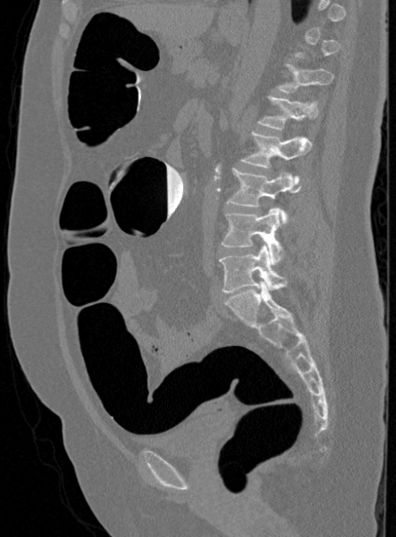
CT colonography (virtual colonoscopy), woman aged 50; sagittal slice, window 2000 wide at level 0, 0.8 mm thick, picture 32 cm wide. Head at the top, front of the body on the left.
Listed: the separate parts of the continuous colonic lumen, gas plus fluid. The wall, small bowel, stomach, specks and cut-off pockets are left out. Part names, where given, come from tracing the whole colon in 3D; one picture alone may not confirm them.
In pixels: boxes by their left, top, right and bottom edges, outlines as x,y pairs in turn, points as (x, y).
Patient supine (face up): fluid settles along the posterior wall.
The plane lies 2 cm left of the midline. The open lumen of the colon shows in 6 places.
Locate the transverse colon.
Outline (101,13,128,20,153,41,158,59,145,70,122,57,115,58,139,76,138,82,124,85,139,87,139,108,103,141,89,145,77,132,91,127,72,125,68,96,72,72,87,70,74,66,83,32,90,20), 4.8 cm wide, a little fluid, contrast-tagged, about 490 HU, up to 5 mm deep, fluid at (l=135, t=75, r=140, b=82); (l=111, t=157, r=184, b=236), 5.0 cm wide, 15% of it is fluid, tagged (840 HU), up to 17 mm deep, fluid at (l=164, t=164, r=184, b=218).
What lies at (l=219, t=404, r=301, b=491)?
Rectum, 4.1 cm wide, no fluid.
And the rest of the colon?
Sigmoid colon, (l=60, t=181, r=106, b=229), 3.4 cm wide, no fluid.
Sigmoid colon, (l=62, t=244, r=116, b=305), 4.3 cm wide, no fluid.
Sigmoid colon near the rectum, outline (99,303,110,304,118,311,136,342,146,373,147,403,154,400,155,390,173,370,184,364,200,363,213,351,232,346,257,355,286,386,291,397,242,402,235,395,239,382,235,377,226,392,200,402,173,426,156,433,129,431,104,406,90,379,81,348,79,314), 4.5 cm wide, gas-filled, no fluid.